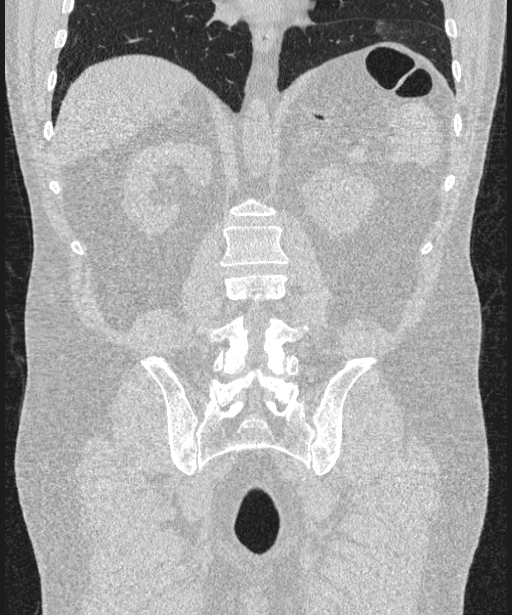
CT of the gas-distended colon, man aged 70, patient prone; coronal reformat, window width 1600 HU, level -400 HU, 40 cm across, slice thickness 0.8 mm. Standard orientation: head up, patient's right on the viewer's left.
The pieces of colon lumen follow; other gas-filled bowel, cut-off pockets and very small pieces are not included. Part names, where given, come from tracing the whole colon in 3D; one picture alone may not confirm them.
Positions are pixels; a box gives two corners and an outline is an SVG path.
Colon lumen: 3 pieces.
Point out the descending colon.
On the patient's left, x1=366 y1=47 x2=413 y2=88, 2.7 cm wide, no fluid; on the patient's left, x1=396 y1=70 x2=431 y2=96, 1.8 cm wide, gas-filled, no fluid.
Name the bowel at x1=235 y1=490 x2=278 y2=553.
Rectum, 3.3 cm wide, no fluid.